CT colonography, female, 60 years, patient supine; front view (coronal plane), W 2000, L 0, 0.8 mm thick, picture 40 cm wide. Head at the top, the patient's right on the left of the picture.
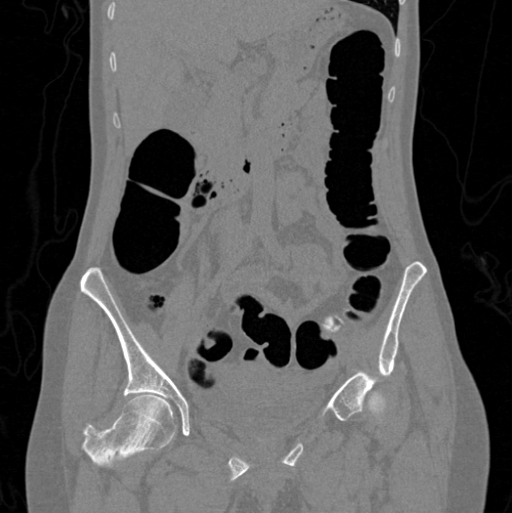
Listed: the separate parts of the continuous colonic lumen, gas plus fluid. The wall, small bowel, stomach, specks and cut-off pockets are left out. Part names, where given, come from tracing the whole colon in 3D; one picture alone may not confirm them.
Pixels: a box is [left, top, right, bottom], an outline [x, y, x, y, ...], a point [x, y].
Colon lumen: 7 pieces.
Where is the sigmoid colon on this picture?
Near the midline, outline [246, 296, 254, 299, 261, 306, 262, 309, 257, 314, 259, 318, 266, 314, 273, 314, 284, 320, 290, 333, 289, 355, 285, 365, 276, 366, 267, 358, 264, 348, 269, 345, 268, 341, 260, 344, 244, 331, 242, 323, 245, 309, 241, 308, 238, 301], 2.2 cm wide, gas only; on the patient's left, outline [309, 320, 317, 325, 319, 337, 322, 340, 330, 340, 335, 347, 334, 354, 329, 353, 321, 365, 311, 369, 303, 367, 299, 363, 296, 355, 296, 333, 299, 327], 2.4 cm wide, gas only; sigmoid colon near the descending colon, on the patient's left, [350, 275, 379, 310], 1.7 cm wide, gas-filled, no fluid.
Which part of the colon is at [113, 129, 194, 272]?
Right colic (hepatic) flexure running into the ascending colon, 5.0 cm wide, gas only.
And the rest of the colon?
Cecum, on the patient's right, [188, 314, 214, 329], 1.2 cm wide, filled with fluid, untagged (30 HU).
Descending colon running into the left colic (splenic) flexure, on the patient's left, [325, 31, 383, 227], 4.0 cm wide, no fluid.
Sigmoid-descending junction, on the patient's left, [344, 234, 389, 269], 2.5 cm wide, gas only.